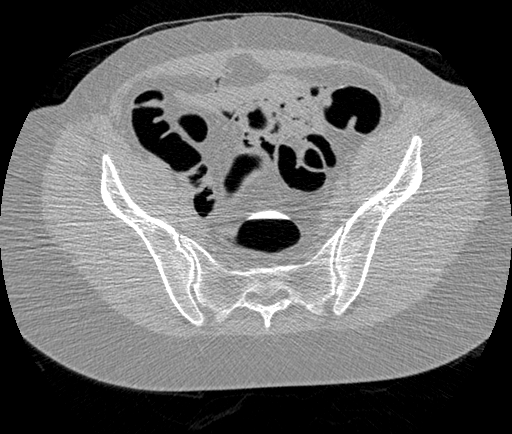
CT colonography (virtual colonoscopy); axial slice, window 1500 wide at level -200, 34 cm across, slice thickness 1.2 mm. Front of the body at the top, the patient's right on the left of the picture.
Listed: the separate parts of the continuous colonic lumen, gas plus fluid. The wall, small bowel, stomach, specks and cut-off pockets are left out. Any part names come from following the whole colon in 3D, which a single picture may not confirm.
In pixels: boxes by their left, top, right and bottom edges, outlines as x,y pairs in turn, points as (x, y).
Patient prone (face down): fluid settles along the anterior wall.
Level: about 7 cm below the top of the iliac crests. 3 separate pieces of colon lumen.
Sigmoid colon, near the midline, at outline (242,156,247,156,251,159,252,157,254,158,256,161,256,165,253,166,248,172,245,172,239,178,240,180,236,183,237,186,234,187,235,189,229,190,228,187,225,185,226,179,228,178,227,176,230,175,229,174,232,171,231,170,237,158): 1.1 cm wide, gas only. Sigmoid colon, near the midline, at (l=237, t=212, r=299, b=251): 2.7 cm wide, about 15% fluid, tagged bright, near 1080 HU, up to 7 mm deep, fluid at (l=248, t=212, r=288, b=221). Sigmoid colon, on the patient's left, at (l=325, t=87, r=379, b=132): 1.9 cm wide, gas-filled, no fluid.